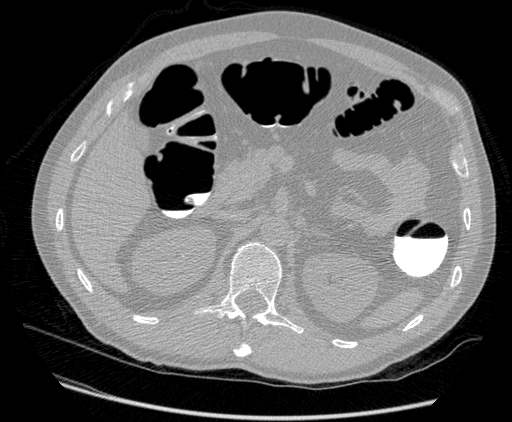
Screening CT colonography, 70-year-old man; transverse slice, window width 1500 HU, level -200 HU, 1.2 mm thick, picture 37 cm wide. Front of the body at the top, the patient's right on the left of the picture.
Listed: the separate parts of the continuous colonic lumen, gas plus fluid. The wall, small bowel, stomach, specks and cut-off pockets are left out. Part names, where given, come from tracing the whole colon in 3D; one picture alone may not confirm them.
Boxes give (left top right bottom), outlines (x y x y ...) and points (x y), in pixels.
The fluid lies against the posterior wall of the bowel, so the patient is supine (face up).
Level: about 11 cm above the iliac crests. The open lumen of the colon shows in 5 places.
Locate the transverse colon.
Near the midline, outline (266 58 300 66 301 89 307 95 310 93 308 68 314 69 317 82 320 68 328 72 326 94 296 123 263 127 250 112 242 109 222 82 228 66 240 65 243 78 249 64), 4.3 cm wide, a little fluid, tagged (280 HU), up to 5 mm deep, fluid at (263 122 285 128).
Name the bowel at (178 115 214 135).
Right colic (hepatic) flexure, 1.3 cm wide, gas, with bright residue at its wall.
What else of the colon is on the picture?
Right colic (hepatic) flexure, on the patient's right, (140 65 202 126), 3.0 cm wide, no fluid.
Right colic (hepatic) flexure running into the ascending colon, on the patient's right, (144 142 213 217), 3.5 cm wide, 10% of it is fluid, contrast-tagged, about 1060 HU, up to 8 mm deep, fluid at (189 191 209 204) and (162 207 194 217).
Descending colon, on the patient's left, (396 220 446 276), 2.9 cm wide, fluid fills about 80%, tagged bright, near 1230 HU, up to 31 mm deep, fluid at (396 234 446 276).